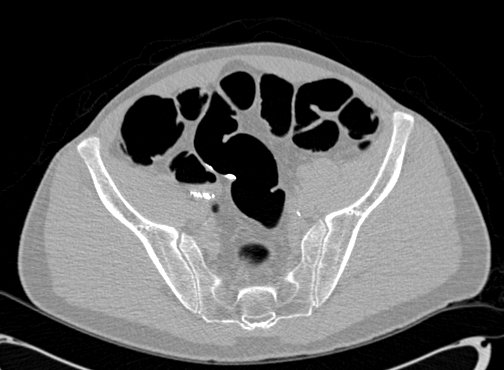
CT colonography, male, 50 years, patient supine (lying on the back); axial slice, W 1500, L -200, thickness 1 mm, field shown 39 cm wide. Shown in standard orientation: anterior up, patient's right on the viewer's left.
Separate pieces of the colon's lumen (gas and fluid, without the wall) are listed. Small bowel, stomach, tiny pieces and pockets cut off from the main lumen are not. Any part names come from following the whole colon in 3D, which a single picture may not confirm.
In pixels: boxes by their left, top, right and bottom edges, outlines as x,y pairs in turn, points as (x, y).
Level: about 9 cm below the top of the iliac crests. Colon lumen: 5 pieces.
| Part | Side | Place | Width | Content |
| --- | --- | --- | --- | --- |
| cecum | on the patient's right | (l=121, t=95, r=183, b=164) | 4.2 cm | no fluid |
| sigmoid colon | near the midline | outline (215,92,234,111,229,116,237,124,235,130,222,135,221,141,247,134,262,143,273,157,277,182,269,191,279,189,284,193,273,226,243,212,231,192,237,177,218,172,195,148,198,125) | 3.3 cm | gas, with bright residue at its wall |
| sigmoid colon | near the midline | (l=220, t=72, r=254, b=109) | 2.3 cm | gas-filled, no fluid |
| upper rectum or lowest sigmoid colon | near the midline | (l=244, t=246, r=266, b=259) | 0.9 cm | filled with gas |
| sigmoid colon | on the patient's left | outline (355,98,371,109,369,118,372,122,376,117,377,118,377,124,374,130,371,133,364,133,360,138,352,137,349,134,350,130,339,119,339,115,342,110) | 2.2 cm | gas only |